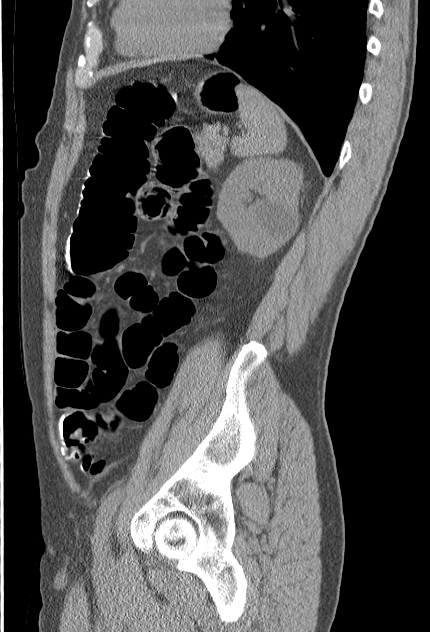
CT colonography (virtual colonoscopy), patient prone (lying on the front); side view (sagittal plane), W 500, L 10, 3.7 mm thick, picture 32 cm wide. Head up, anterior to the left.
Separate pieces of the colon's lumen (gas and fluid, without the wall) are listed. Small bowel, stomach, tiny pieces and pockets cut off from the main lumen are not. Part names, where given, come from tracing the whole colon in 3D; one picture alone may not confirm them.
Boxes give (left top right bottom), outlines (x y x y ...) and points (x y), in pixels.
The plane lies 7 cm left of the midline. Colon lumen: 2 pieces.
Sigmoid colon at outline (77 413 81 413 88 423 92 423 94 425 95 429 93 435 91 436 84 433 84 427 82 425 78 425 68 432 66 439 61 438 59 433 59 422 61 417 63 415 71 416): 1.2 cm wide, fluid fills about 20%, contrast-tagged, about 520 HU, fluid at (59 415 68 437). Splenic flexure running into the transverse colon at outline (136 84 162 91 173 105 160 124 148 122 154 127 152 136 142 139 148 170 134 191 127 189 123 195 133 206 130 215 135 218 135 229 128 232 133 236 132 242 124 249 126 256 112 265 94 272 79 272 67 262 67 238 74 232 71 231 86 199 85 183 94 177 90 169 98 155 106 155 99 149 105 145 102 140 114 138 104 131 109 112 114 107 128 110 117 104 117 96 129 86 134 90): 4.1 cm wide, a little fluid, contrast-tagged, about 690 HU, up to 4 mm deep, fluid at (66 235 71 265).